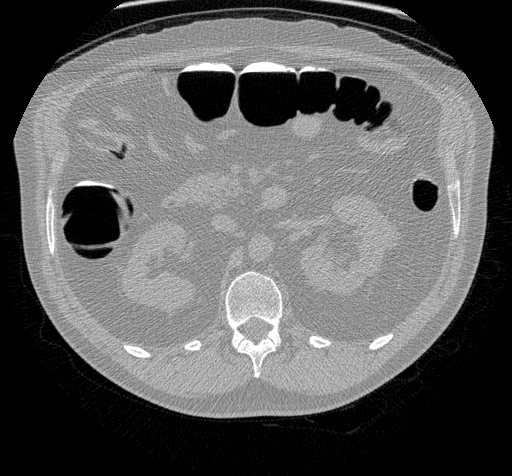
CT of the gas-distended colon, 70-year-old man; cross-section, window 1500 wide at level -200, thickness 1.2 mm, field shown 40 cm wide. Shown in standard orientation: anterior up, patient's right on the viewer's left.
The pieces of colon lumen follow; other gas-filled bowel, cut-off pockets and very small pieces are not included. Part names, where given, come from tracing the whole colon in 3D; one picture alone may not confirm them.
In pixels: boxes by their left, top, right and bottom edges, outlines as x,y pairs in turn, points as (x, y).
Patient prone: fluid settles along the front wall.
Level: about 12 cm above the top of the iliac crests. Colon lumen: 5 pieces.
1. Ascending colon near the hepatic flexure, on the patient's right: (l=63, t=181, r=119, b=244); 3.6 cm wide; about 5% fluid, tagged (690 HU), up to 6 mm deep, fluid at (l=76, t=181, r=111, b=188).
2. Ascending colon near the hepatic flexure, on the patient's right: (l=75, t=248, r=111, b=257); 0.6 cm wide; gas-filled, no fluid.
3. Transverse colon, on the patient's right: (l=178, t=63, r=234, b=120); 3.8 cm wide; about 15% fluid, tagged (820 HU), up to 9 mm deep, fluid at (l=182, t=63, r=233, b=73).
4. Transverse colon, on the patient's left: (l=239, t=62, r=390, b=127); 4.7 cm wide; 10% of it is fluid, tagged bright, near 900 HU, up to 10 mm deep, fluid at (l=241, t=62, r=323, b=74).
5. Descending colon, on the patient's left: (l=413, t=181, r=436, b=210); 1.8 cm wide; filled with gas.